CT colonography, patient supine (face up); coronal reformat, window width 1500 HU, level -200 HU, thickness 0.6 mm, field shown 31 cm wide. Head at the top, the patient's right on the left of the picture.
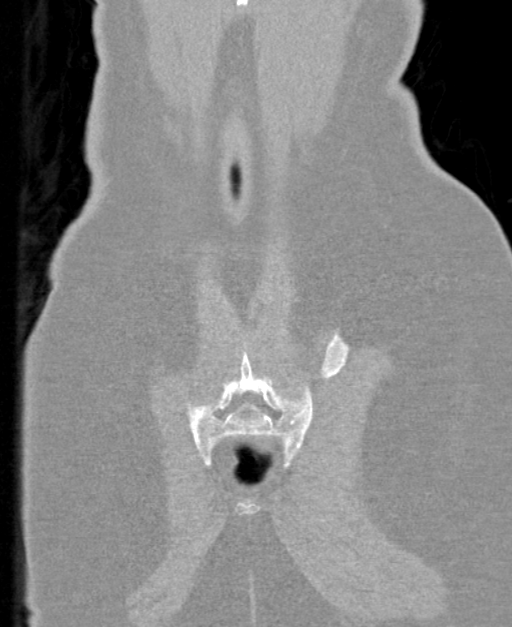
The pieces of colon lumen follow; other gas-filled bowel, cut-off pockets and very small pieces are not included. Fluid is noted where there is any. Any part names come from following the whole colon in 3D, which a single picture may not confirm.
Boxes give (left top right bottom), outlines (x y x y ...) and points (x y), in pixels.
One piece of colon lumen.
Loop of colon, near the midline, at outline (240 450 250 451 250 455 257 461 258 464 264 463 265 466 263 467 263 470 260 471 261 472 259 474 258 480 243 480 238 475 237 473 239 472 237 471 237 469 241 462): 1.3 cm wide.